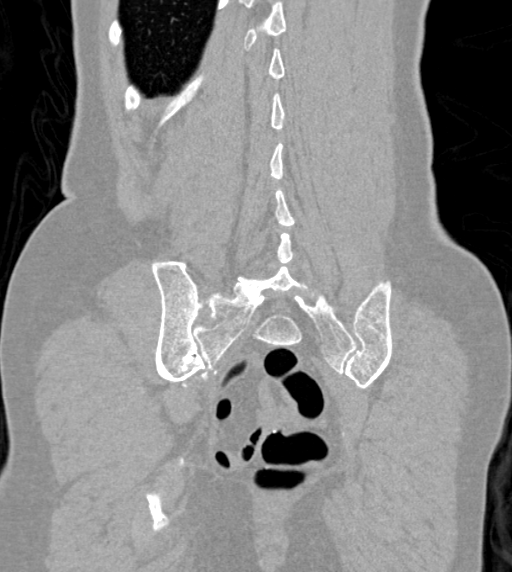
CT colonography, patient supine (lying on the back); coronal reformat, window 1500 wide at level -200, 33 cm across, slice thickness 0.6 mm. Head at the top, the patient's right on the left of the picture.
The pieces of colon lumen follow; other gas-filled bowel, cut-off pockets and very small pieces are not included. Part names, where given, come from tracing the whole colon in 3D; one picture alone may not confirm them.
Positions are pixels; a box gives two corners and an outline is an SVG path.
The open lumen of the colon shows in 4 places.
1. Rectum, near the midline: x1=256 y1=470 x2=303 y2=487; 1.1 cm wide; gas only.
2. Colon, near the midline: x1=262 y1=433 x2=326 y2=464; 1.8 cm wide; no fluid.
3. Colon, near the midline: x1=265 y1=349 x2=296 y2=375; 1.6 cm wide; gas only.
4. Colon: outline M297 372H302L311 378L316 383L321 393L322 407L320 412L314 417L304 416L300 412L298 402L284 385L283 382L286 378Z; 1.7 cm wide; no fluid.